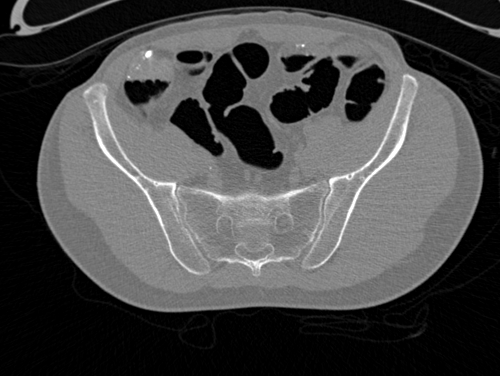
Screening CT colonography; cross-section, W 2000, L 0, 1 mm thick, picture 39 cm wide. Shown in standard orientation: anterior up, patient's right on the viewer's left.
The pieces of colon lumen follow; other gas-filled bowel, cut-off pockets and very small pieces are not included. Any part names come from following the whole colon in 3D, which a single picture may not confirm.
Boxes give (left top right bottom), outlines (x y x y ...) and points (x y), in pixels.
Position: prone (face down), as the fluid layers on the front side.
The slice lies about 7 cm below the iliac crests. The open lumen of the colon shows in 4 places.
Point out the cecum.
On the patient's right, (125 49 173 103), 3.0 cm wide, 65% of it is fluid, near 110 HU, up to 27 mm deep, fluid at (126 49 173 83).
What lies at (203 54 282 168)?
Sigmoid colon, 3.0 cm wide, no fluid.
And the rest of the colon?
Sigmoid colon, near the midline, (233 43 268 77), 2.1 cm wide, filled with gas.
Sigmoid colon, on the patient's left, outline (375 65 383 72 383 78 380 76 376 78 376 82 383 85 382 90 375 101 369 103 370 108 365 115 360 119 350 119 346 113 346 104 358 104 356 101 346 98 352 78 356 74), 2.3 cm wide, no fluid.